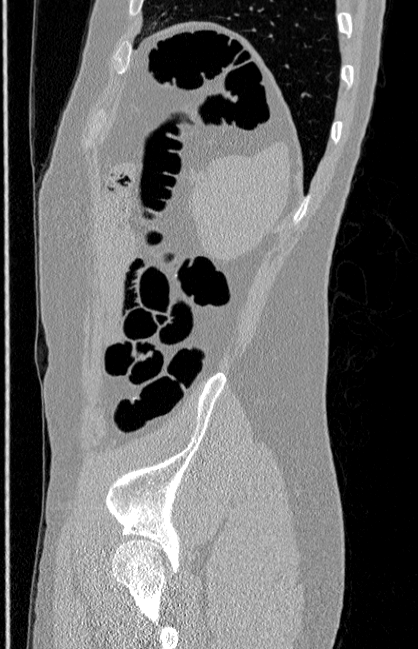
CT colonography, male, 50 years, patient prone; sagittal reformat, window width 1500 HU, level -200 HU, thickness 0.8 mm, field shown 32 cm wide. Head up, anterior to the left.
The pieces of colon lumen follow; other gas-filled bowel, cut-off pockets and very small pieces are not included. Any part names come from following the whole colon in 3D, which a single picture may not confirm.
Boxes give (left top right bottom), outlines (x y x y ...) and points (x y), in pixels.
The plane lies 11 cm left of the midline. 7 separate pieces of colon lumen.
1. Colon: outline (183 349 195 349 203 355 200 359 201 368 189 386 178 382 182 396 165 413 145 420 142 426 133 430 122 430 115 420 120 402 125 399 133 405 136 400 141 399 140 394 145 387 162 377 176 381 177 378 168 372 168 367 175 355); 2.5 cm wide; no fluid.
2. Colon: outline (175 119 177 134 167 131 164 135 181 143 180 149 166 150 178 156 180 167 177 173 165 170 161 172 163 175 173 177 175 181 171 187 168 184 164 185 164 188 170 191 170 195 168 198 158 198 164 205 162 209 155 210 148 205 147 207 141 199 146 142 161 125); 2.0 cm wide; filled with gas.
3. Colon: (148 233 160 243); 0.7 cm wide; gas only.
4. Colon: (149 31 242 89); 3.4 cm wide; gas-filled, no fluid.
5. Colon: (178 257 228 305); 2.5 cm wide; no fluid.
6. Colon: outline (250 62 255 64 261 76 258 83 263 86 268 118 259 121 252 129 242 128 233 119 229 123 222 116 217 124 210 121 206 123 199 112 200 107 208 97 218 95 235 103 239 99 238 95 226 89 226 77 231 71); 2.4 cm wide; gas only.
7. Colon: (234 51 249 64); 0.6 cm wide; filled with gas.